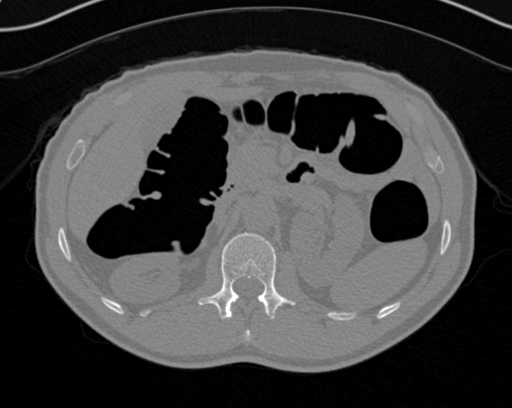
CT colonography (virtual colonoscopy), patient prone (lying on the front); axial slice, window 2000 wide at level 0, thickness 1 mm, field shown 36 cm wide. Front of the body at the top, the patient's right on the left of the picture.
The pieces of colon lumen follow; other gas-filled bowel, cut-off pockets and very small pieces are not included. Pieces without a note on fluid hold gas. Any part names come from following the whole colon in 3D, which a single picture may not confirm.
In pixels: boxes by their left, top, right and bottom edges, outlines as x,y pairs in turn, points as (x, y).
Level: about 10 cm above the iliac crests. 4 separate pieces of colon lumen.
1. Colonic loop, on the patient's right: outline (193,97,214,103,227,120,221,136,227,144,225,179,218,187,219,195,208,191,214,199,198,198,201,205,213,206,198,244,188,253,177,239,170,242,171,250,117,257,95,252,87,238,106,211,117,205,133,211,135,205,129,202,132,199,161,198,162,193,156,189,142,194,140,181,145,171,159,175,166,172,148,167,149,155,155,151,171,157,158,143,172,132,187,101); 3.9 cm wide.
2. Colonic loop, near the midline: (l=243, t=101, r=264, b=123); 1.4 cm wide.
3. Colonic loop, on the patient's left: outline (286,92,295,94,295,111,300,97,306,95,344,93,375,99,385,113,372,116,388,123,400,135,398,157,389,167,374,173,346,168,339,157,354,142,353,117,329,152,320,152,318,145,314,149,298,146,292,139,296,131,294,110,288,132,272,130,268,123,270,104); 3.4 cm wide.
4. Colonic loop, on the patient's left: (l=371, t=181, r=427, b=241); 3.9 cm wide.
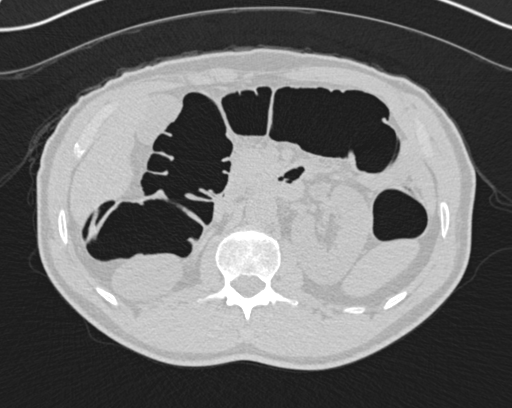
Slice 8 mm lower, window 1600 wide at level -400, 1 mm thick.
The open lumen of the colon shows in 6 places.
1. Colonic loop, on the patient's right: (l=87, t=200, r=202, b=260); 3.6 cm wide.
2. Colonic loop, on the patient's right: (l=96, t=201, r=113, b=222); 0.5 cm wide.
3. Colonic loop, on the patient's right: outline (190,93,201,94,216,106,225,127,224,135,231,143,229,155,220,159,230,164,228,171,221,170,227,175,223,188,219,192,197,189,209,198,192,192,183,194,191,201,212,203,208,223,186,206,171,201,162,188,145,194,141,183,147,172,161,176,169,173,167,169,148,169,148,162,153,154,174,160,172,154,154,150,153,146,161,134,173,135,166,130,179,116,183,100); 3.8 cm wide.
4. Colonic loop, near the midline: (l=222, t=87, r=270, b=134); 2.8 cm wide.
5. Colonic loop, on the patient's left: (l=269, t=87, r=398, b=172); 4.5 cm wide.
6. Colonic loop, on the patient's left: (l=373, t=190, r=426, b=240); 3.2 cm wide.
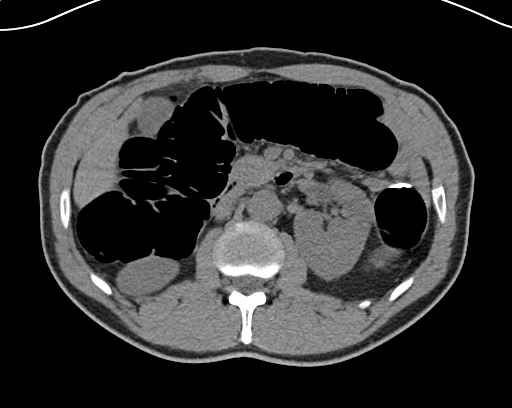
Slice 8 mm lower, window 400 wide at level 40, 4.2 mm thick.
8 separate pieces of colon lumen.
1. Colonic loop, on the patient's right: (l=78, t=194, r=201, b=260); 3.8 cm wide.
2. Colonic loop, on the patient's right: (l=122, t=139, r=159, b=166); 1.9 cm wide.
3. Colonic loop, on the patient's right: (l=122, t=180, r=160, b=197); 1.1 cm wide.
4. Colonic loop, on the patient's right: (l=126, t=172, r=157, b=179); 0.5 cm wide.
5. Colonic loop, on the patient's right: outline (203,88,211,89,218,112,207,103,198,104,221,128,218,139,233,146,228,162,213,162,214,166,229,169,214,171,226,179,222,188,210,197,189,183,184,186,199,196,186,194,167,180,174,175,163,173,166,161,177,164,179,160,165,155,158,141,177,139,159,133,166,123,175,123,172,118,177,108,183,108); 3.1 cm wide.
6. Colonic loop, on the patient's right: (l=189, t=199, r=207, b=215); 0.7 cm wide.
7. Colonic loop, on the patient's left: (l=224, t=82, r=395, b=168); 4.3 cm wide.
8. Colonic loop, on the patient's left: (l=376, t=184, r=425, b=236); 3.1 cm wide; about 5% fluid, contrast-tagged, about 410 HU, up to 5 mm deep, fluid at (l=389, t=184, r=412, b=190).